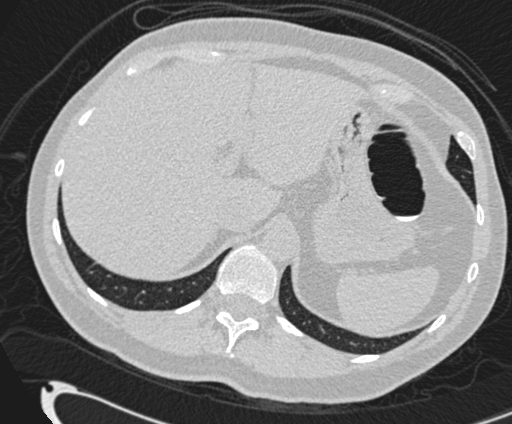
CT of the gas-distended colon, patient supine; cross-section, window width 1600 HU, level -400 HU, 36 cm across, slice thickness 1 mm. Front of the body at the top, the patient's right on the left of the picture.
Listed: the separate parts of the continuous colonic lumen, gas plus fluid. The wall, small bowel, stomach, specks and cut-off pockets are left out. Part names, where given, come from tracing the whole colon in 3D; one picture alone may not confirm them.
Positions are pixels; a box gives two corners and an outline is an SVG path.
Height: about 16 cm above the iliac crests. Colon lumen: one piece.
Splenic flexure, on the patient's left, at x1=368 y1=133 x2=424 y2=221: 3.0 cm wide, fluid fills about 5%, tagged bright, near 600 HU, up to 6 mm deep, fluid at x1=395 y1=214 x2=417 y2=221.